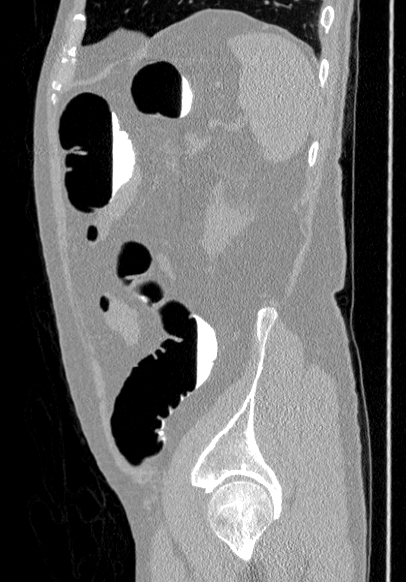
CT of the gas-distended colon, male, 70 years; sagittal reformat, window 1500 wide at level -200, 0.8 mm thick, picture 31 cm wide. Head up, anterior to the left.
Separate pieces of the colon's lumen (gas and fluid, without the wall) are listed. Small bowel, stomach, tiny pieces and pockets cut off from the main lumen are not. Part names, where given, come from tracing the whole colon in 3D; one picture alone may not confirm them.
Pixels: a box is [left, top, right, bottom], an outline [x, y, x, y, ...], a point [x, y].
The fluid lies against the back wall of the bowel, so the patient is supine (face up).
The plane lies 11 cm left of the midline. Colon lumen: 5 pieces.
Transverse colon at [59, 93, 133, 211]: 3.8 cm wide, fluid fills about 20%, tagged bright, near 1390 HU, up to 19 mm deep, fluid at [110, 113, 133, 199]. Sigmoid colon near the descending colon at outline [170, 302, 182, 305, 214, 330, 216, 357, 209, 375, 198, 387, 187, 390, 185, 395, 180, 393, 174, 407, 167, 405, 165, 417, 155, 417, 160, 426, 153, 430, 162, 430, 165, 439, 157, 438, 161, 442, 159, 450, 134, 464, 117, 446, 111, 418, 116, 398, 133, 368, 150, 355, 157, 360, 156, 350, 164, 354, 167, 349, 161, 345, 167, 339, 178, 343, 184, 340, 164, 328, 161, 311]: 3.8 cm wide, about 15% fluid, tagged (1090 HU), up to 23 mm deep, fluid at [188, 314, 217, 387] and [154, 430, 165, 440]. Descending colon at [118, 242, 150, 277]: 2.3 cm wide, no fluid. Left colic (splenic) flexure at [131, 62, 192, 117]: 3.7 cm wide, about 15% fluid, tagged bright, near 920 HU, up to 12 mm deep, fluid at [178, 76, 192, 116]. Descending colon at [141, 283, 160, 301]: 1.1 cm wide, no fluid.